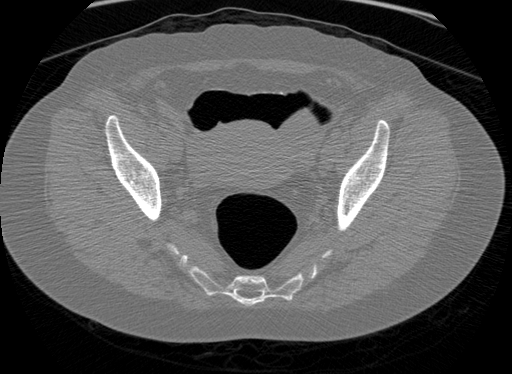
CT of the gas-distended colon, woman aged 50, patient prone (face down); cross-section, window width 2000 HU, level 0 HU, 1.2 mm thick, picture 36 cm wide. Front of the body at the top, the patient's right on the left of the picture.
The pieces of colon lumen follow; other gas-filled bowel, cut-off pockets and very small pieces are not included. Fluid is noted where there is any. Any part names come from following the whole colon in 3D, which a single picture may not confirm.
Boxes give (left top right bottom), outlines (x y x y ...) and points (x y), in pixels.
Height: about 8 cm below the top of the iliac crests. The open lumen of the colon shows in 3 places.
1. Sigmoid colon, across the midline: outline (209 91 224 91 248 97 258 94 286 96 299 92 306 95 310 102 290 113 276 128 264 120 245 117 225 122 218 120 212 127 203 130 194 125 189 111 197 98); 2.2 cm wide.
2. Rectosigmoid region, near the midline: (216 194 296 268); 4.9 cm wide.
3. Sigmoid colon, on the patient's left: (313 103 329 121); 0.7 cm wide.
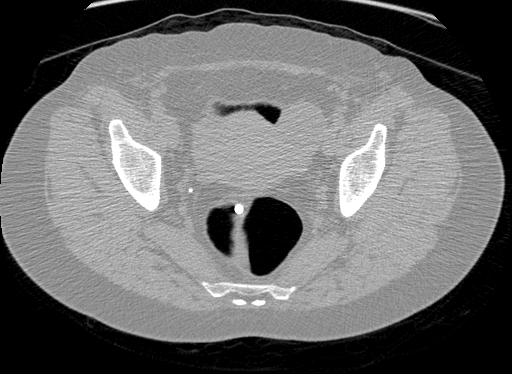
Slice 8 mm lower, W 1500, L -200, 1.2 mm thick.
The open lumen of the colon shows in 3 places.
1. Rectum, near the midline: outline (232 206 234 212 227 214 229 216 229 223 231 224 231 227 228 233 230 241 228 245 229 249 227 251 228 253 226 253 220 250 211 239 208 232 208 218 214 209 223 210); 1.5 cm wide; gas-filled; some tagged residue lies along the wall.
2. Rectum near the sigmoid colon, near the midline: (244 197 301 274); 3.8 cm wide.
3. Sigmoid colon, near the midline: (255 106 279 122); 0.9 cm wide.
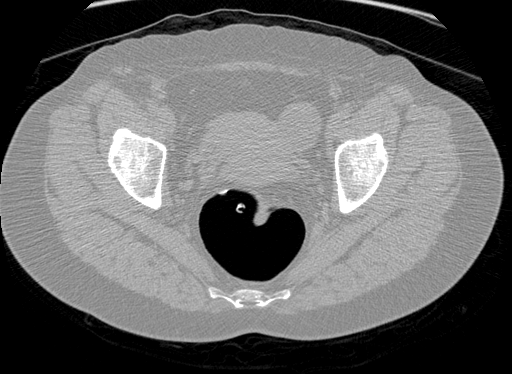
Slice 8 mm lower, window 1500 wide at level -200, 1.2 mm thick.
The open lumen of the colon shows in one place.
1. Rectum near the sigmoid colon, across the midline: (199 190 304 280); 3.8 cm wide; gas, with bright residue at its wall.